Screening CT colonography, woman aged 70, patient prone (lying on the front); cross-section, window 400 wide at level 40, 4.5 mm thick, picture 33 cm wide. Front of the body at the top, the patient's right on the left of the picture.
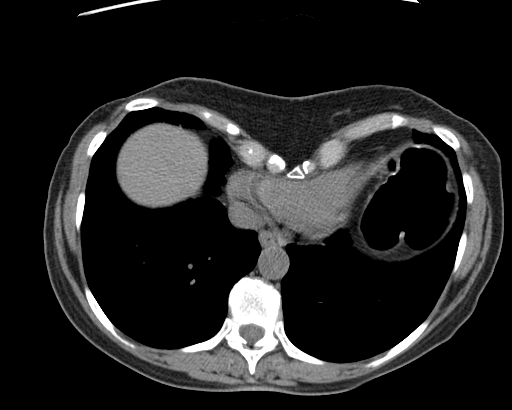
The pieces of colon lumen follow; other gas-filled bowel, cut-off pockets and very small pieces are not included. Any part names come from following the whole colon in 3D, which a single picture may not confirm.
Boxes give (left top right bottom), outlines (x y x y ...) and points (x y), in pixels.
The slice lies about 19 cm above the top of the iliac crests. The open lumen of the colon shows in one place.
1. Loop of colon, on the patient's left: (363 150 448 244); 3.9 cm wide; gas-filled, no fluid.